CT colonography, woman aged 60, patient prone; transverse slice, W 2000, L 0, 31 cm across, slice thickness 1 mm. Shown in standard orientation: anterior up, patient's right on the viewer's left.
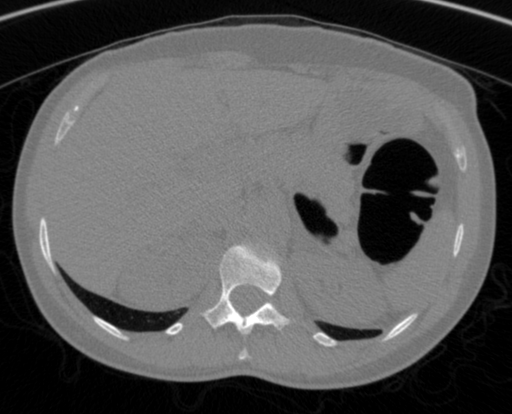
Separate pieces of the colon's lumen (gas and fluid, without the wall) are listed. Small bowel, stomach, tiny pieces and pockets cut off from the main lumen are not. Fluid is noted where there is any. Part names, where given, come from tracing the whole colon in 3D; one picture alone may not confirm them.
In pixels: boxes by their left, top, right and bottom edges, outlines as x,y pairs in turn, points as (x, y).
Height: about 12 cm above the top of the iliac crests. One piece of colon lumen.
Left colic (splenic) flexure, on the patient's left, at (l=358, t=139, r=436, b=262): 3.3 cm wide.